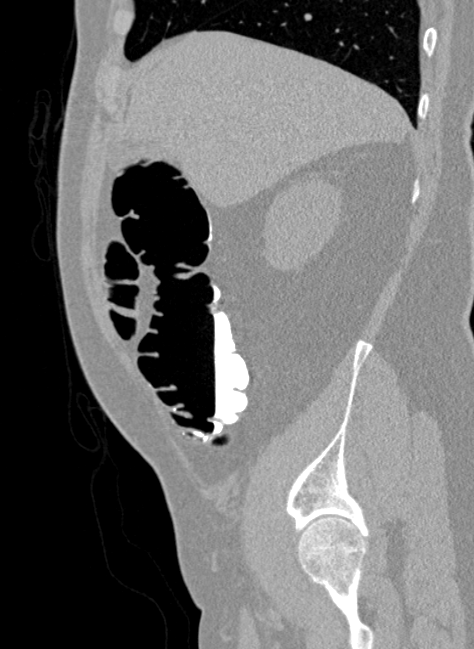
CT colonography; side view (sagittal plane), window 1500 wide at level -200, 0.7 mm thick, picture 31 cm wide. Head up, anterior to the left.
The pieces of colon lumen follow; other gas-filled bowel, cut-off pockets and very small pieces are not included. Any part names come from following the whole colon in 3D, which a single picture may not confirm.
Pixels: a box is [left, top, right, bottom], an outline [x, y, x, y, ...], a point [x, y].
Patient supine: fluid settles along the back wall.
The plane lies 9 cm right of the midline. One piece of colon lumen.
| Part | Place | Width | Content |
| --- | --- | --- | --- |
| loop of colon | outline [156, 162, 178, 171, 171, 178, 186, 181, 182, 187, 191, 188, 211, 221, 202, 262, 177, 262, 175, 267, 188, 270, 172, 276, 188, 280, 203, 273, 207, 285, 219, 290, 215, 302, 205, 306, 226, 315, 233, 351, 248, 372, 242, 390, 246, 405, 218, 433, 179, 424, 172, 414, 187, 419, 193, 414, 179, 410, 183, 402, 169, 405, 158, 394, 177, 386, 154, 387, 138, 365, 140, 356, 160, 356, 138, 348, 145, 335, 159, 332, 150, 325, 153, 316, 164, 315, 154, 306, 161, 281, 155, 265, 142, 262, 146, 250, 133, 252, 122, 232, 123, 220, 140, 215, 133, 208, 116, 214, 112, 192, 127, 169] | 4.9 cm | fluid fills about 15%, tagged bright, near 1300 HU, up to 28 mm deep, fluid at [210, 286, 220, 302] and [207, 307, 248, 433] |